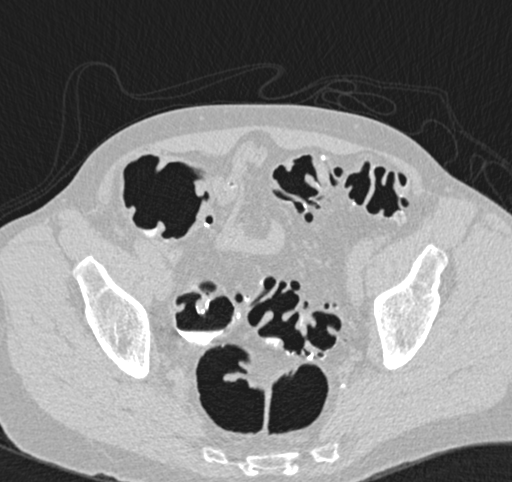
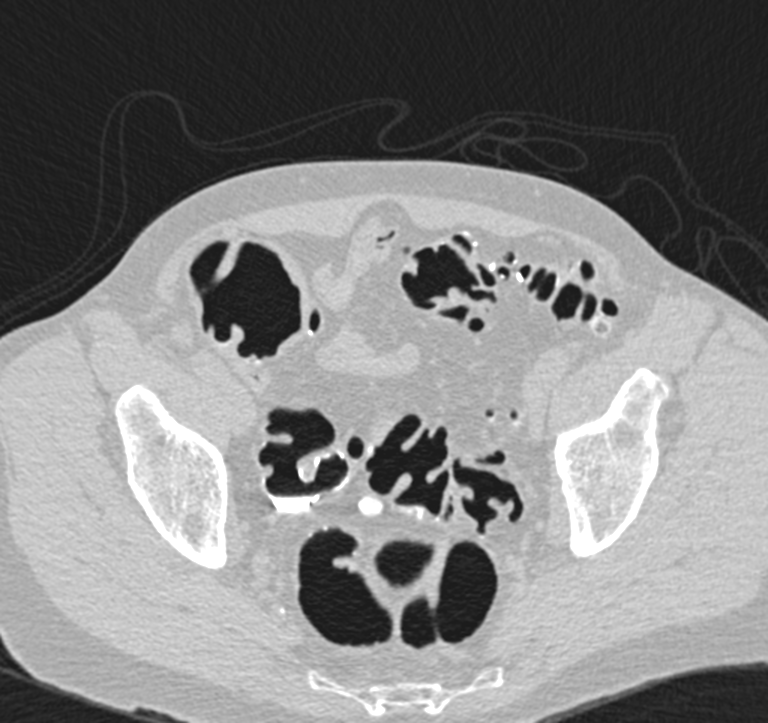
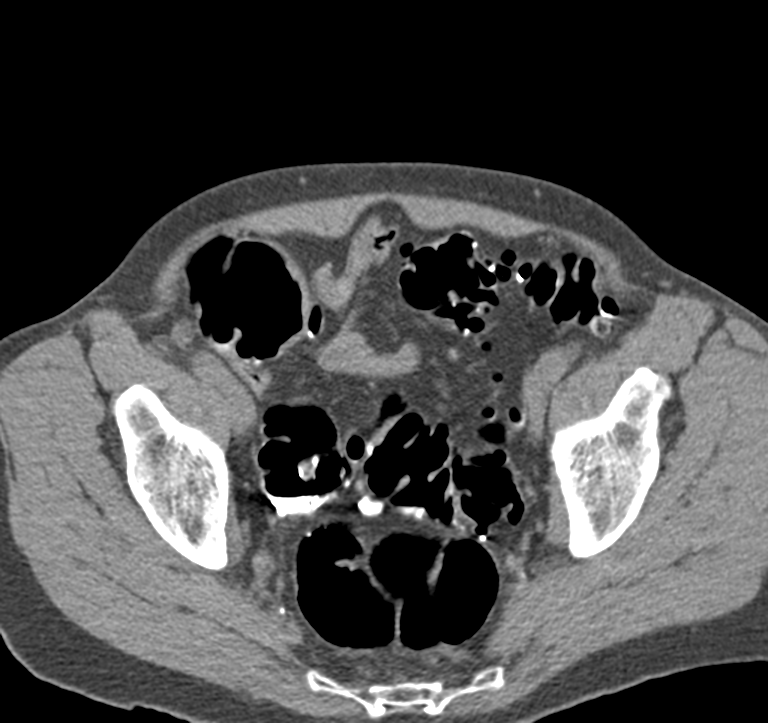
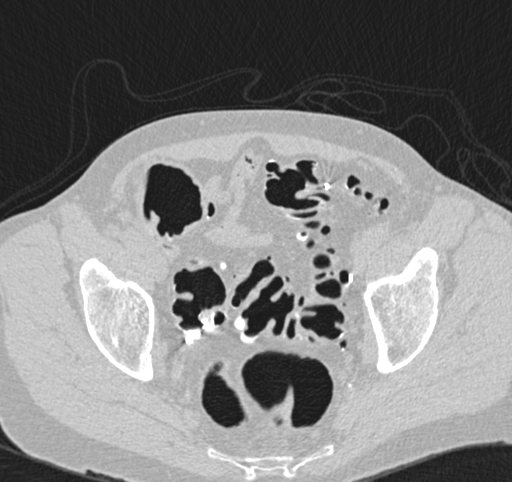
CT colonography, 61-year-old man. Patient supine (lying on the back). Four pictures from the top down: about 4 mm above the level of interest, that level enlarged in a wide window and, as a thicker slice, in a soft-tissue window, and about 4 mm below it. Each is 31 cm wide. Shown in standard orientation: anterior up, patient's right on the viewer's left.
Level: about 12 cm below the top of the iliac crests.
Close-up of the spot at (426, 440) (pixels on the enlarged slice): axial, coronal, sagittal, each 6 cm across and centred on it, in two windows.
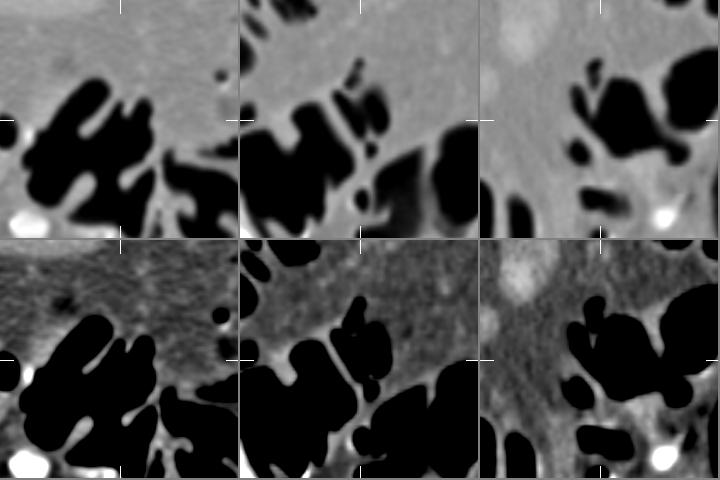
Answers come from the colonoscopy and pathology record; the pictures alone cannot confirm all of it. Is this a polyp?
No polyp was recorded on CT colonography or optical colonoscopy, so a look-alike is likely.